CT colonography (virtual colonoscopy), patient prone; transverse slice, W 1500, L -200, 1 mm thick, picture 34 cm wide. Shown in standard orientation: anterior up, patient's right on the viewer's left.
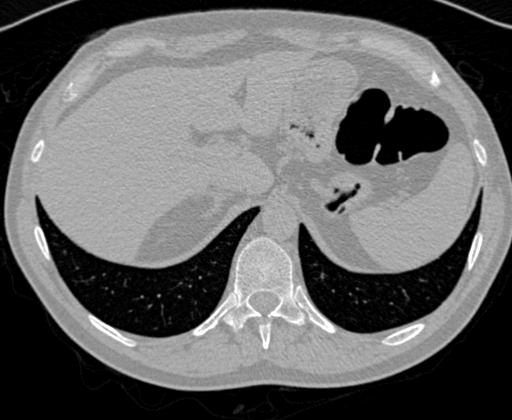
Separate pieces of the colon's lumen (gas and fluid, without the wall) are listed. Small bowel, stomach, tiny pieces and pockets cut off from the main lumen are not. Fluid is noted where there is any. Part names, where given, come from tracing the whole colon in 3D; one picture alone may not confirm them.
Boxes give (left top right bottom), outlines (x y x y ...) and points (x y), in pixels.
Height: about 17 cm above the top of the iliac crests. Colon lumen: one piece.
1. Left colic (splenic) flexure, on the patient's left: outline (370 89 381 90 389 101 383 116 385 125 399 106 414 111 422 109 442 121 447 130 445 143 404 159 398 150 397 161 382 164 376 159 382 146 377 142 368 161 353 163 346 159 336 144 340 124 348 108); 2.8 cm wide.
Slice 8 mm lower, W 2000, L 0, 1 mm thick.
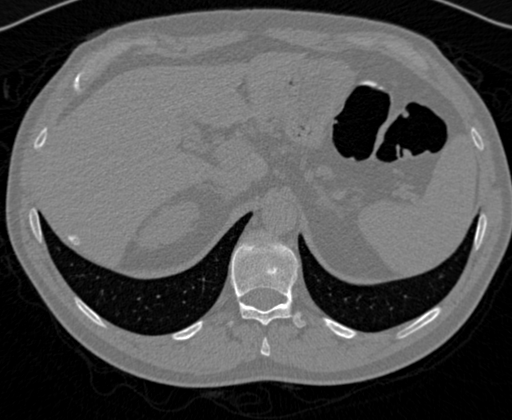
Colon lumen: 2 pieces.
1. Left colic (splenic) flexure, on the patient's left: (333 81 389 159); 2.8 cm wide; under 5% fluid, tagged (430 HU), up to 6 mm deep, fluid at (360 81 377 89).
2. Descending colon near the left colic (splenic) flexure, on the patient's left: outline (410 103 429 109 443 122 446 134 443 144 436 151 424 149 416 154 402 147 401 155 401 147 396 143 394 146 396 158 390 161 380 159 377 152 385 140 386 132 400 115 405 119 410 115 406 108); 2.6 cm wide.
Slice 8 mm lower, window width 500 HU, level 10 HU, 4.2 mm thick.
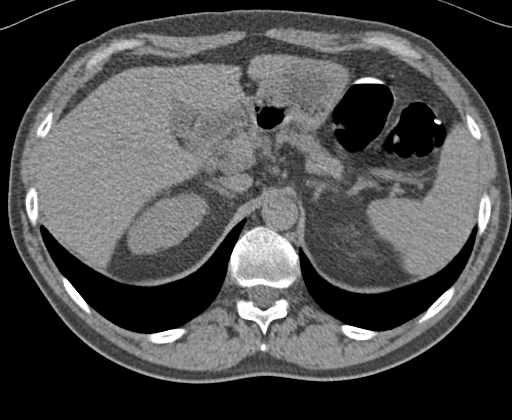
The open lumen of the colon shows in 2 places.
1. Left colic (splenic) flexure, on the patient's left: outline (361 79 380 81 381 85 387 88 391 102 381 115 383 124 378 132 366 142 349 146 341 141 339 131 347 134 352 128 352 123 344 117 336 119 335 112 355 82); 2.7 cm wide; 5% of it is fluid, contrast-tagged, about 500 HU, up to 5 mm deep, fluid at (355 79 381 85).
2. Descending colon near the left colic (splenic) flexure, on the patient's left: outline (413 104 422 104 429 110 433 116 432 122 442 128 441 139 439 139 437 130 431 127 427 133 427 140 430 144 427 152 420 154 417 149 411 148 405 154 400 155 397 149 402 146 403 141 397 127 403 112 407 111); 2.0 cm wide.